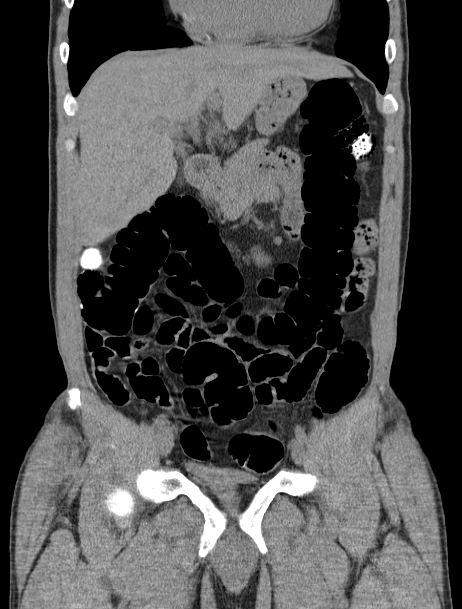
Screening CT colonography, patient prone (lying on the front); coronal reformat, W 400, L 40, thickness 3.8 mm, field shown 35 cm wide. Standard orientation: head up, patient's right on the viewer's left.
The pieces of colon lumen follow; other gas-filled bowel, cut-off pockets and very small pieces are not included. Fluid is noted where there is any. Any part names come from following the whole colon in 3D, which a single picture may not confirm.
Boxes give (left top right bottom), outlines (x y x y ...) and points (x y), in pixels.
Colon lumen: 8 pieces.
Colonic loop, on the patient's right, at outline (167 195 174 205 177 198 181 203 190 197 205 212 204 225 216 230 230 259 228 270 240 276 241 292 227 300 212 296 189 250 174 247 161 225 158 232 167 246 152 247 166 254 143 295 135 297 129 327 115 333 103 319 94 326 83 313 80 276 96 272 100 280 87 300 104 298 105 290 118 296 111 269 126 266 113 259 113 251 132 249 118 234 126 229 138 235 131 224 151 215): 2.9 cm wide. Colonic loop, on the patient's right, at (83 250 98 266): 1.1 cm wide, filled with fluid, tagged bright, near 970 HU. Colonic loop, near the midline, at outline (200 343 211 343 230 352 236 363 242 365 245 382 238 383 235 390 247 387 251 396 251 406 244 416 228 417 226 420 216 418 213 408 218 408 220 402 213 401 209 404 205 394 206 385 220 377 216 370 199 381 186 378 187 354): 2.4 cm wide. Colonic loop, near the midline, at outline (253 437 264 437 265 440 267 438 271 441 273 446 271 448 274 450 277 458 269 467 258 470 250 465 253 458 253 444 242 460 242 463 239 461 238 454 234 456 234 450 232 447 233 442 239 438 248 440): 1.7 cm wide. Colonic loop, on the patient's left, at outline (308 127 336 139 341 146 333 149 346 150 352 160 350 174 337 174 357 186 354 203 340 202 355 208 356 223 337 226 352 238 348 247 335 250 348 253 351 267 345 274 333 272 343 278 342 286 333 287 340 292 334 295 337 305 324 304 328 313 317 319 316 328 291 341 268 341 259 335 264 320 278 332 276 316 283 314 297 330 287 301 295 292 313 298 299 287 301 279 313 280 300 272 302 253 315 250 302 236 303 226 312 225 306 216 314 215 302 194 310 182 304 174 312 171 306 162 316 152 301 147): 2.8 cm wide. Colonic loop, on the patient's left, at (301 80 360 128): 3.1 cm wide. Colonic loop, on the patient's left, at outline (346 343 354 343 363 351 365 356 363 359 366 360 364 363 367 365 361 377 366 379 362 384 355 386 357 391 351 399 344 403 334 401 337 407 335 410 326 411 317 400 317 391 321 391 320 380 328 372 325 368 332 355 338 354 342 359 349 354 347 350 339 349): 2.6 cm wide. Colonic loop, on the patient's left, at outline (353 124 365 127 364 131 361 133 370 135 372 139 372 146 371 150 368 153 356 154 353 152 352 146 356 141 361 139 360 134 350 141 348 141 347 138 349 135 347 133 342 133 346 130 349 131 351 129 352 131 355 128 353 127): 1.2 cm wide, fluid for the most part.